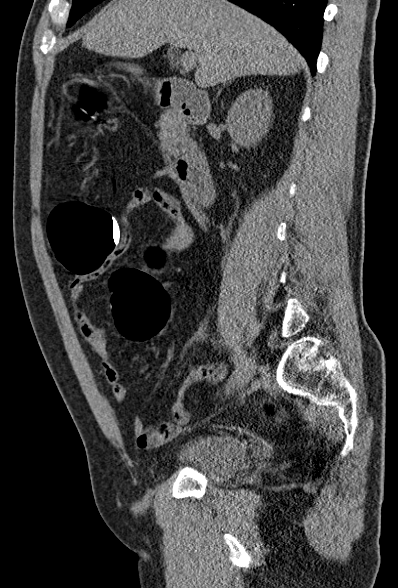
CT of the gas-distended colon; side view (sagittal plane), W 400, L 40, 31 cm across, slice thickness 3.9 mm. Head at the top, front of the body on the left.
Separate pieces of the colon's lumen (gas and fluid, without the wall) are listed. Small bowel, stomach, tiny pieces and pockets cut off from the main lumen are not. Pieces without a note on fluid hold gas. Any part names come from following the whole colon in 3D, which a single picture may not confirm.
Pixels: a box is [left, top, right, bottom], an outline [x, y, x, y, ...], a point [x, y].
Position: supine (lying on the back), as the fluid layers on the posterior side.
The plane lies 5 cm right of the midline. Colon lumen: 2 pieces.
Transverse colon at [48, 203, 118, 273]: 4.5 cm wide, 5% of it is fluid, tagged (2810 HU), up to 5 mm deep, fluid at [112, 219, 118, 242]. Cecum at [110, 269, 168, 339]: 4.3 cm wide.